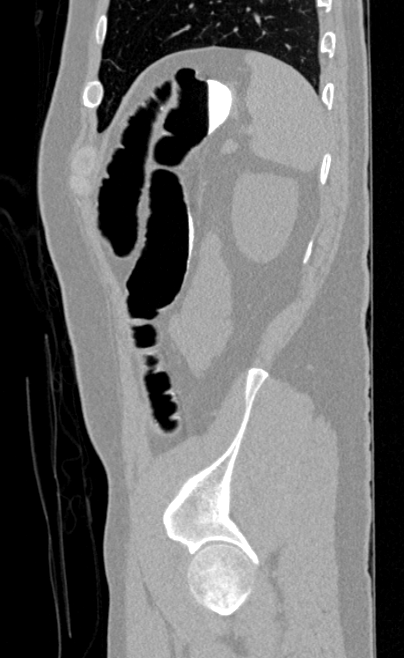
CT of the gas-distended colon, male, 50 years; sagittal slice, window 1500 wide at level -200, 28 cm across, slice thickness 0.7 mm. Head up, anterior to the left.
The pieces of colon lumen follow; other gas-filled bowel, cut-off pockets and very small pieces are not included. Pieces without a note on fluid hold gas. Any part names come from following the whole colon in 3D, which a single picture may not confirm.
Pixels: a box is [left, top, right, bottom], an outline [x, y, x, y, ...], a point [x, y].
Patient supine (face up): fluid settles along the back wall.
The plane lies 10 cm left of the midline. The open lumen of the colon shows in 6 places.
Transverse colon at outline [151, 99, 157, 105, 150, 123, 142, 164, 143, 182, 135, 207, 136, 238, 132, 248, 119, 256, 99, 227, 100, 187, 103, 179, 110, 177, 108, 167, 113, 155, 125, 148, 122, 140, 129, 120, 140, 109, 147, 109]: 2.7 cm wide. Descending colon at outline [156, 170, 173, 173, 180, 185, 192, 221, 191, 256, 173, 299, 156, 308, 156, 315, 151, 318, 133, 317, 128, 307, 127, 282, 146, 245, 152, 213, 151, 179]: 3.4 cm wide, fluid fills about 5%, contrast-tagged, about 720 HU, up to 6 mm deep, fluid at [186, 210, 193, 258]. Descending colon at [133, 325, 155, 346]: 1.4 cm wide. Sigmoid-descending junction at outline [150, 370, 151, 374, 164, 372, 167, 376, 169, 388, 162, 393, 164, 395, 169, 395, 169, 400, 173, 402, 175, 406, 174, 411, 167, 417, 170, 421, 175, 422, 172, 428, 166, 429, 162, 427, 154, 414, 154, 408, 149, 396, 150, 392, 147, 388, 145, 379, 150, 373]: 1.4 cm wide. Descending colon running into the splenic flexure at outline [183, 68, 192, 69, 194, 78, 200, 82, 209, 80, 223, 84, 230, 93, 230, 107, 222, 122, 171, 166, 155, 159, 155, 147, 165, 136, 174, 135, 165, 129, 164, 124, 168, 114, 179, 107, 182, 90, 176, 75]: 3.3 cm wide, 25% of it is fluid, contrast-tagged, about 1160 HU, up to 19 mm deep, fluid at [205, 80, 231, 134]. Transverse colon near the splenic flexure at [156, 82, 169, 101]: 0.7 cm wide.